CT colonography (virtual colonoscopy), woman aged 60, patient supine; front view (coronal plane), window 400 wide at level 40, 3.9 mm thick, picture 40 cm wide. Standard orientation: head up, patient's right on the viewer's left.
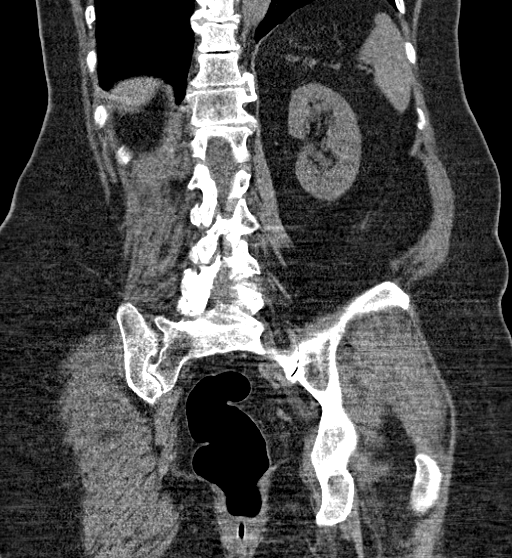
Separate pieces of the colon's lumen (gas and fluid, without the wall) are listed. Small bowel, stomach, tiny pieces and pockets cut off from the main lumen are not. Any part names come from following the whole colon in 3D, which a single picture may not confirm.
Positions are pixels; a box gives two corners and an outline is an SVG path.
Colon lumen: one piece.
1. Rectum near the sigmoid colon, near the midline: outline M224 374L240 375L246 380V394L239 399L229 397L224 403L246 416L264 443L267 466L252 485L258 497V508L252 514L233 512L228 493L194 467L198 450L211 441L193 436L187 403L201 381Z; 4.5 cm wide; no fluid.